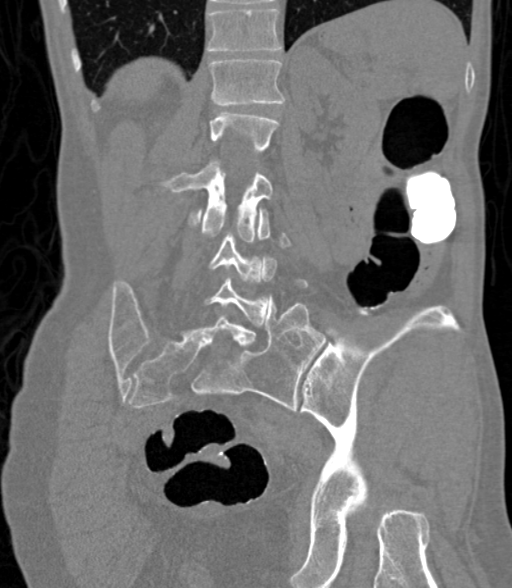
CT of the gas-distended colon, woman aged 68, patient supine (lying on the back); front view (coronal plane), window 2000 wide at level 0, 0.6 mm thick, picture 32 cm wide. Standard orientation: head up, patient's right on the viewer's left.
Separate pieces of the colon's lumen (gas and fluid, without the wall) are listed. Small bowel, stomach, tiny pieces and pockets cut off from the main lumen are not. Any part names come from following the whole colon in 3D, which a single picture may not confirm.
Boxes give (left top right bottom), outlines (x y x y ...) and points (x y), in pixels.
5 separate pieces of colon lumen.
Sigmoid colon, on the patient's right, at outline (189 411 212 411 225 416 231 424 233 436 224 442 211 441 196 451 187 451 171 467 152 470 146 455 148 439 160 432 161 441 170 448 175 437 174 421): 2.3 cm wide, filled with gas. Rectum near the sigmoid colon at outline (238 445 253 448 261 457 267 481 259 495 233 504 206 499 191 505 179 505 168 499 165 484 185 466 199 461 228 470 232 462 225 452): 2.4 cm wide, gas, with bright residue at its wall. Descending colon near the sigmoid colon, on the patient's left, at outline (389 191 400 196 408 216 407 230 380 232 389 237 409 238 418 252 418 264 404 289 387 291 381 303 362 305 350 290 348 278 361 261 368 264 369 259 377 266 382 264 370 251 377 235 375 214 378 204): 2.4 cm wide, gas, with bright residue at its wall. Descending colon, on the patient's left, at (383 96 447 168): 3.7 cm wide, no fluid. Transverse colon, on the patient's left, at (405 172 455 242): 2.6 cm wide, filled with fluid, tagged bright, near 2000 HU.